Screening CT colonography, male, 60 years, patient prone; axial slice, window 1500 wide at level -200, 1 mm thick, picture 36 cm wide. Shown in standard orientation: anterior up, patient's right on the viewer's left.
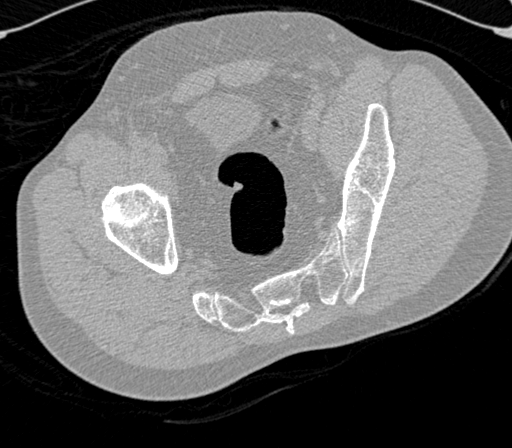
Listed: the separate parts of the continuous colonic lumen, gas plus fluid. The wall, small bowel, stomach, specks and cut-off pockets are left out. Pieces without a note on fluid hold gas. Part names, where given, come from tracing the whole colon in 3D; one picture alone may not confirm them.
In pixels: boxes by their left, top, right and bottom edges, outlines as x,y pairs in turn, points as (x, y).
Level: about 11 cm below the top of the iliac crests. Colon lumen: one piece.
1. Colon, near the midline: (l=219, t=153, r=286, b=254); 3.8 cm wide.